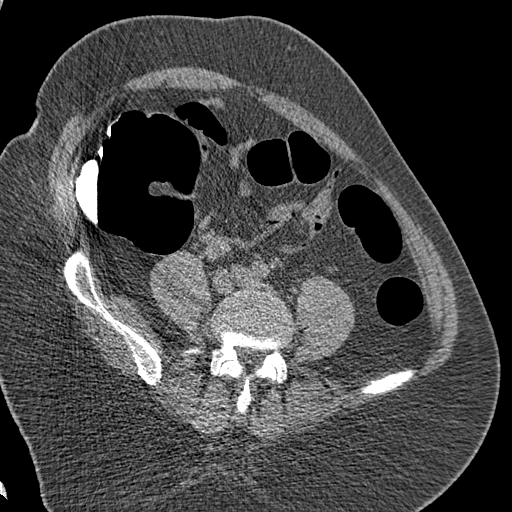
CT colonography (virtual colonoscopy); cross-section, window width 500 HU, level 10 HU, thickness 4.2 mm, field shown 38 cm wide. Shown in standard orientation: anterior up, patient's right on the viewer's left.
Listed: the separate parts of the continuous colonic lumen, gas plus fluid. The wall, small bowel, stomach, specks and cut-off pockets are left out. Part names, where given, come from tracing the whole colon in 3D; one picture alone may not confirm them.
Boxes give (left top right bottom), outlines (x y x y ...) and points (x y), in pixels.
The fluid lies against the right wall of the bowel, so the patient is in right lateral decubitus (on the right side).
Level: about 2 cm below the iliac crests. The open lumen of the colon shows in 5 places.
1. Cecum, on the patient's right: (76 111 198 253); 4.8 cm wide; about 10% fluid, tagged (1100 HU), up to 19 mm deep, fluid at (76 161 100 221).
2. Sigmoid colon, near the midline: (248 140 290 185); 2.9 cm wide; gas only.
3. Sigmoid colon, on the patient's left: (289 132 329 182); 2.5 cm wide; gas-filled, no fluid.
4. Sigmoid colon, on the patient's left: outline (358 185 379 197 398 228 400 247 390 260 380 261 374 258 363 245 357 232 358 227 345 223 341 215 341 194 347 188); 2.9 cm wide; gas only.
5. Sigmoid-descending junction, on the patient's left: (377 278 421 323); 3.2 cm wide; no fluid.